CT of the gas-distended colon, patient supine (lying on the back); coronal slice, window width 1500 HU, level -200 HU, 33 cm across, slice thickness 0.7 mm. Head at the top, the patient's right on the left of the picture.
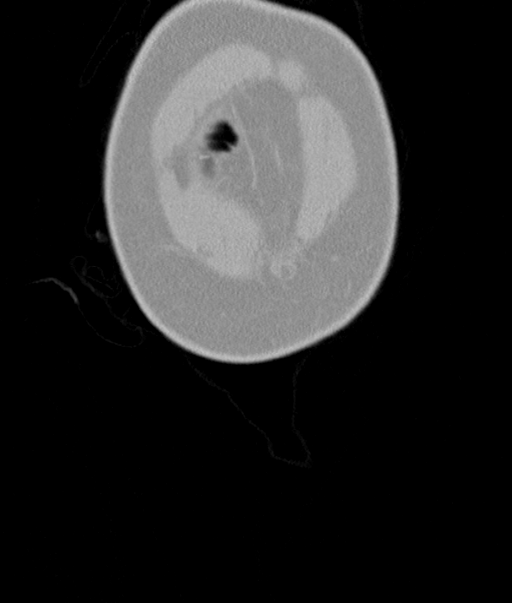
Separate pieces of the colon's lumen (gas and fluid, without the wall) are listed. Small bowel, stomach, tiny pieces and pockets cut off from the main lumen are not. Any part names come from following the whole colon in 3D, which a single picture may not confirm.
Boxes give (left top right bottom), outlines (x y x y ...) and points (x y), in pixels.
Colon lumen: one piece.
1. Transverse colon, near the midline: (213 125 234 149); 0.8 cm wide; filled with gas.